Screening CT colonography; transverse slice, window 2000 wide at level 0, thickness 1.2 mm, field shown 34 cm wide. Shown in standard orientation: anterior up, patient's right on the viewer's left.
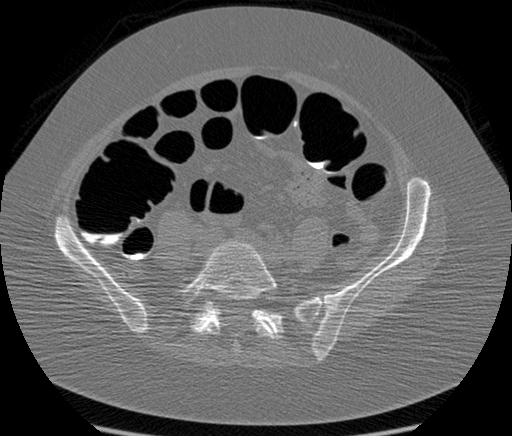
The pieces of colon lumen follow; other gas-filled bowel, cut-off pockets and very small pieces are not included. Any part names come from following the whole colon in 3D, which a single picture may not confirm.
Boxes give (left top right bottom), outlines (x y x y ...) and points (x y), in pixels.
Patient supine (lying on the back): fluid settles along the posterior wall.
The slice lies about 3 cm below the iliac crests. The open lumen of the colon shows in 4 places.
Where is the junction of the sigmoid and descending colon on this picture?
On the patient's left, (352 164 384 199), 1.9 cm wide, gas-filled, no fluid.
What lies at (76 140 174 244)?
Cecum near the ascending colon, 4.0 cm wide, about 5% fluid, contrast-tagged, about 960 HU, up to 11 mm deep, fluid at (82 229 120 244).
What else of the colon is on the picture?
Transverse colon, near the midline, (241 76 296 139), 3.4 cm wide, almost all gas.
Transverse colon, on the patient's left, (300 93 365 170), 3.3 cm wide, gas, with bright residue at its wall.